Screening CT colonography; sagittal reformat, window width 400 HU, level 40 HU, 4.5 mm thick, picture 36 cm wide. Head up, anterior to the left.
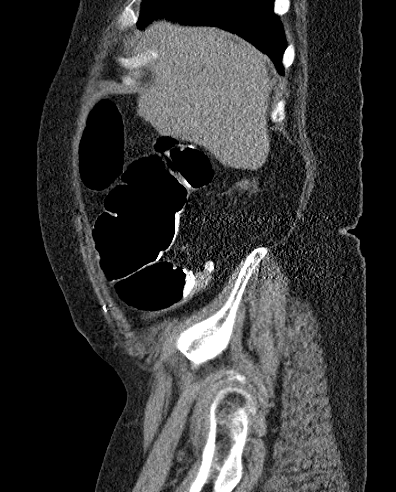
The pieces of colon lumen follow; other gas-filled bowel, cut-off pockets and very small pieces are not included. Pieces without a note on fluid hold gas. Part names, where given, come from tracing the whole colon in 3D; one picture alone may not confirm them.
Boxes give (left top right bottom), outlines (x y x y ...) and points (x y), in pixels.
Patient supine: fluid settles along the posterior wall.
The plane lies 12 cm right of the midline. The open lumen of the colon shows in 5 places.
Transverse colon at (80 104 121 188): 3.6 cm wide. Ascending colon near the cecum at outline (145 159 158 164 185 191 180 209 174 212 178 214 177 230 169 244 157 250 154 259 125 275 112 277 102 265 95 226 105 213 116 219 118 213 107 209 105 201 120 186 131 185 124 179 125 174 131 165): 5.4 cm wide, under 5% fluid, tagged (880 HU), up to 5 mm deep, fluid at (174 214 178 231). Cecum at (119 263 194 308): 3.8 cm wide, 5% of it is fluid, tagged (420 HU), up to 14 mm deep, fluid at (180 281 194 298). Transverse colon running into the right colic (hepatic) flexure at (157 139 172 148): 0.9 cm wide. Right colic (hepatic) flexure at outline (189 148 202 154 209 164 211 178 205 183 192 185 179 169 172 156 171 152 174 152 175 154 181 153): 2.5 cm wide, gas, with bright residue at its wall.